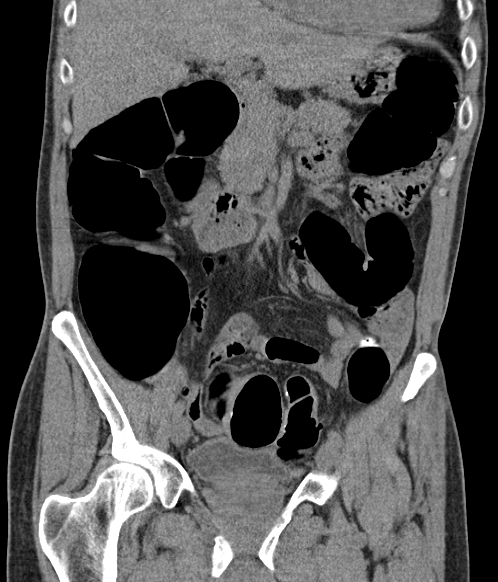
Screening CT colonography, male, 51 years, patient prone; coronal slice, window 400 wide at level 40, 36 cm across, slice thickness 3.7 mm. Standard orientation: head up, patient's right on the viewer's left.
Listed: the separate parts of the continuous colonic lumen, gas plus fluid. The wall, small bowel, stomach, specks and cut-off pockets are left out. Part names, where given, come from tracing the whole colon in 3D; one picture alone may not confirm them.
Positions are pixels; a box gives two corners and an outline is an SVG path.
The open lumen of the colon shows in 11 places.
| Part | Side | Place | Width | Content |
| --- | --- | --- | --- | --- |
| ascending colon near the right colic (hepatic) flexure | on the patient's right | x1=69 y1=150 x2=162 y2=235 | 4.6 cm | no fluid |
| right colic (hepatic) flexure | on the patient's right | outline M154 99L159 103L171 140L169 149L154 166L144 168L127 159L79 147L92 130L136 105Z | 4.1 cm | filled with gas |
| cecum | on the patient's right | x1=80 y1=247 x2=188 y2=377 | 7.3 cm | filled with gas |
| transverse colon near the right colic (hepatic) flexure | on the patient's right | x1=164 y1=81 x2=237 y2=154 | 4.1 cm | gas-filled, no fluid |
| transverse colon | on the patient's right | x1=168 y1=159 x2=199 y2=193 | 2.1 cm | gas only |
| rectosigmoid region | near the midline | x1=232 y1=376 x2=280 y2=445 | 3.4 cm | gas only |
| sigmoid colon | on the patient's left | outline M308 398L311 399L308 418L313 421L314 429H317L320 424L316 431V439L312 444H302L294 448L292 454L282 456L280 452H284L286 448L278 442L287 432L290 412L297 404Z | 2.0 cm | gas only |
| sigmoid colon | on the patient's left | x1=288 y1=377 x2=307 y2=398 | 1.3 cm | filled with gas |
| transverse colon | on the patient's left | outline M313 215L345 232L348 241L362 254L360 269L364 273L370 268L369 263L375 261L367 242L370 222L386 216L393 219L403 230L411 254L406 280L379 302L351 300L310 257L301 228Z | 3.1 cm | filled with gas |
| left colic (splenic) flexure running into the transverse colon | on the patient's left | outline M409 64L448 72L455 91V98L447 100L452 106L450 120L439 134L427 129L435 141L427 157L411 165L402 163L398 168L367 172L350 158V147L372 113L381 111L390 121L394 120L395 116L384 105L390 95L398 92L413 97L398 83L400 70Z | 3.8 cm | no fluid |
| sigmoid colon near the descending colon | on the patient's left | x1=349 y1=350 x2=387 y2=399 | 2.8 cm | gas only |